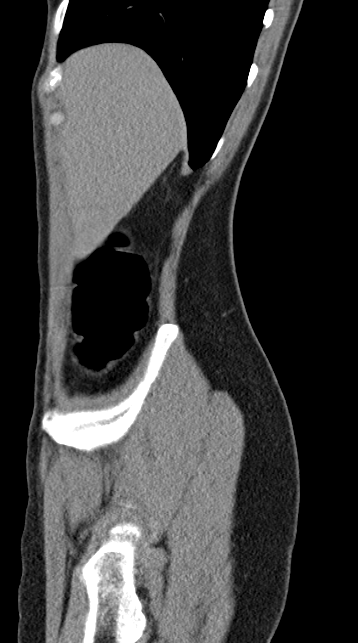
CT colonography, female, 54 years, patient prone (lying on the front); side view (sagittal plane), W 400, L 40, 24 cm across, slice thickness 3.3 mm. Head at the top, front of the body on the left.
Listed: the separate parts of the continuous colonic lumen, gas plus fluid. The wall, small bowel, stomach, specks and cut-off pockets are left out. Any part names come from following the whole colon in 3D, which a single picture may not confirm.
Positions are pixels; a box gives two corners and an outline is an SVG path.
The plane lies 9 cm right of the midline. Colon lumen: one piece.
1. Ascending colon near the hepatic flexure: x1=75 y1=250 x2=147 y2=359; 4.4 cm wide; no fluid.